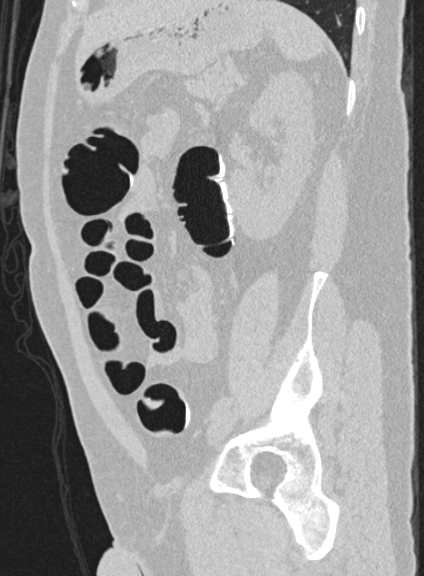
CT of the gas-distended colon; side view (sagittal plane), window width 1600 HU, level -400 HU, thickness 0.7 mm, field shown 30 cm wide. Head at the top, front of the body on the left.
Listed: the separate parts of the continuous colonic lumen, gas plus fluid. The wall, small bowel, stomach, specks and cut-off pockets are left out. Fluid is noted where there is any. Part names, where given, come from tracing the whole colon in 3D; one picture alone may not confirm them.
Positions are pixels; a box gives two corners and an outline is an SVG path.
The fluid lies against the back wall of the bowel, so the patient is supine (face up).
The plane lies 7 cm left of the midline. 3 separate pieces of colon lumen.
Transverse colon at x1=63 y1=129 x2=137 y2=214: 3.9 cm wide. Sigmoid colon at x1=137 y1=384 x2=184 y2=432: 1.9 cm wide, gas, with bright residue at its wall. Descending colon at x1=173 y1=147 x2=233 y2=257: 3.2 cm wide, 10% of it is fluid, contrast-tagged, about 620 HU, fluid at x1=216 y1=155 x2=224 y2=176 and x1=213 y1=179 x2=233 y2=238.